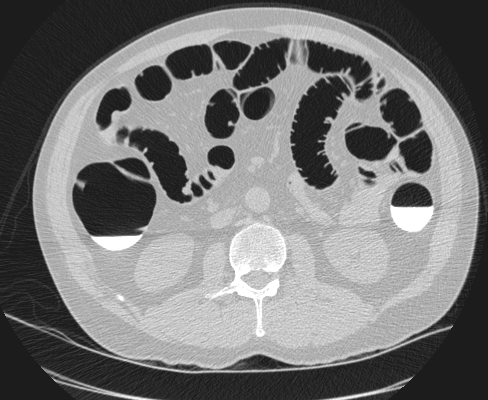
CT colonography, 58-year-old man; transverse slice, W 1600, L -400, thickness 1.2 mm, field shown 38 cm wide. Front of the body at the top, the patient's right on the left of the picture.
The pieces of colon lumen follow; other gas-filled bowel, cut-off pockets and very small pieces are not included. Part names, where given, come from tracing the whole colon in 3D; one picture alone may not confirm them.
Boxes give (left top right bottom), outlines (x y x y ...) and points (x y), in pixels.
The fluid lies against the posterior wall of the bowel, so the patient is supine (lying on the back).
Height: about 7 cm above the iliac crests. 3 separate pieces of colon lumen.
Ascending colon, on the patient's right, at (73 163 155 250): 5.0 cm wide, fluid fills about 10%, tagged bright, near 1080 HU, up to 14 mm deep, fluid at (93 233 140 250). Ascending colon, on the patient's right, at outline (129 158 141 161 146 167 149 177 144 177 140 174 136 174 115 162): 1.1 cm wide, gas only. Descending colon, on the patient's left, at (391 183 432 231): 3.1 cm wide, 55% of it is fluid, tagged bright, near 1140 HU, up to 22 mm deep, fluid at (391 204 432 231).
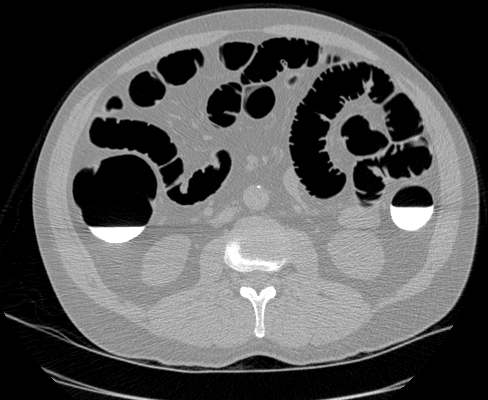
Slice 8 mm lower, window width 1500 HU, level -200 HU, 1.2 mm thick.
2 separate pieces of colon lumen.
Ascending colon, on the patient's right, at (73 155 156 242): 5.2 cm wide, about 15% fluid, contrast-tagged, about 1090 HU, up to 15 mm deep, fluid at (90 224 143 242). Descending colon, on the patient's left, at (391 186 432 230): 3.1 cm wide, 60% of it is fluid, tagged bright, near 1150 HU, up to 20 mm deep, fluid at (391 205 432 230).
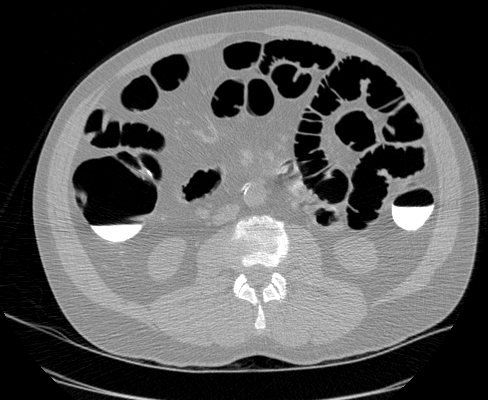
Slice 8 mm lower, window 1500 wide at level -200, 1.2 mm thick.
4 separate pieces of colon lumen.
Ascending colon, on the patient's right, at outline (104 157 121 163 137 178 154 186 156 192 149 212 121 220 124 224 139 224 133 235 121 241 105 239 93 229 83 213 88 194 73 182 82 163): 4.2 cm wide, about 15% fluid, tagged bright, near 1090 HU, up to 16 mm deep, fluid at (92 222 139 241). Ascending colon, on the patient's right, at (118 152 138 166): 0.6 cm wide, no fluid. Ascending colon, on the patient's right, at (142 155 160 178): 0.8 cm wide, filled with gas. Descending colon, on the patient's left, at (393 189 433 230): 2.8 cm wide, fluid fills about 65%, contrast-tagged, about 1120 HU, up to 22 mm deep, fluid at (393 203 433 230).